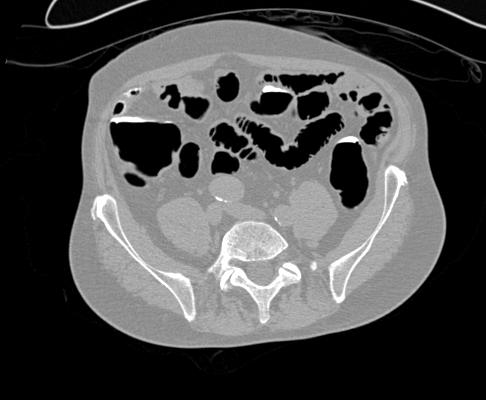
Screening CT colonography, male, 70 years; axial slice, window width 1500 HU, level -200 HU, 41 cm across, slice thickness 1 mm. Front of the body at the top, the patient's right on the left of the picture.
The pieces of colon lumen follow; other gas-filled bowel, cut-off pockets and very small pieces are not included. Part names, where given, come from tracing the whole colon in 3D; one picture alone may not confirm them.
Boxes give (left top right bottom), outlines (x y x y ...) and points (x y), in pixels.
Position: prone (lying on the front), as the fluid layers on the anterior side.
Height: about 3 cm below the iliac crests. The open lumen of the colon shows in 4 places.
| Part | Side | Place | Width | Content |
| --- | --- | --- | --- | --- |
| cecum | on the patient's right | (110 117 180 175) | 4.1 cm | fluid fills about 5%, tagged bright, near 1030 HU, up to 6 mm deep, fluid at (112 117 147 123) |
| cecum-ascending junction | on the patient's right | (125 174 144 185) | 0.7 cm | filled with gas |
| sigmoid colon | near the midline | (251 86 291 113) | 2.2 cm | fluid fills about 15%, contrast-tagged, about 1140 HU, up to 7 mm deep, fluid at (263 86 284 93) |
| sigmoid-descending junction | on the patient's left | (330 142 367 207) | 2.9 cm | gas-filled; some tagged residue lies along the wall |